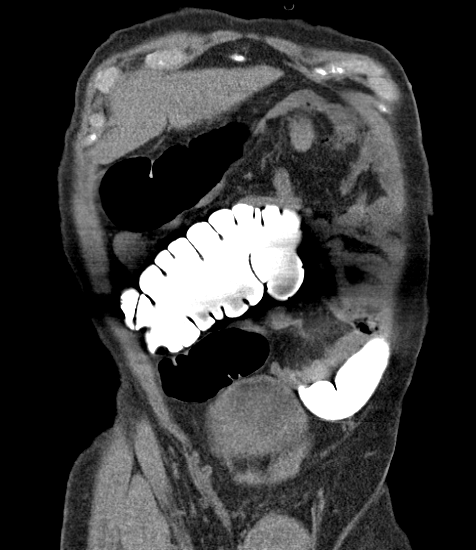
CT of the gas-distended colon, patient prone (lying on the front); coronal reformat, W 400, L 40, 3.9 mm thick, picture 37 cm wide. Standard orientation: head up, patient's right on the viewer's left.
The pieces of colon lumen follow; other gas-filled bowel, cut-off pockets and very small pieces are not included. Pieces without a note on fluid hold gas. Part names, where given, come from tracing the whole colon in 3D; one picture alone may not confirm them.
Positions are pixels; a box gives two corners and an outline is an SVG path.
The open lumen of the colon shows in 4 places.
| Part | Side | Place | Width | Content |
| --- | --- | --- | --- | --- |
| colon | on the patient's right | outline M229 129L239 135V152L194 203L157 225L125 226L113 219L103 193L104 180L111 169L126 161L145 159L149 162L147 177L152 181L154 164L173 147L189 151L193 141Z | 4.3 cm | gas |
| colon | across the midline | outline M237 205L270 206L297 213L302 230L297 251L303 270L300 285L287 298L262 293L241 314L215 319L190 344L177 350H151L144 338L146 330L126 323L120 295L126 290H138L142 273L156 263L157 255L171 243L186 238L191 226L207 222L213 213Z | 7.3 cm | filled with fluid, tagged bright, near 660 HU |
| colon | near the midline | outline M228 330L262 338L266 345L262 363L246 374L237 371L235 377L226 372L224 375L230 382L204 398H182L167 392L161 363L166 361L178 369L181 366L178 356L190 357L192 348L209 335Z | 3.4 cm | gas |
| colon | on the patient's left | outline M373 341L381 342L386 348V364L371 394L359 409L341 418H326L304 404L300 388H309L325 381L322 387L329 389L349 359Z | 3.1 cm | filled with fluid, contrast-tagged, about 1310 HU |